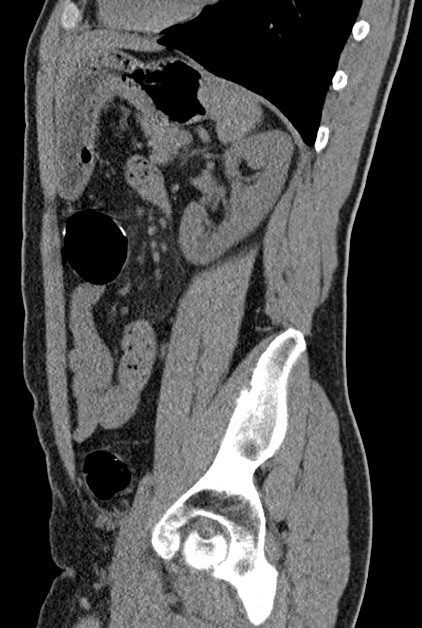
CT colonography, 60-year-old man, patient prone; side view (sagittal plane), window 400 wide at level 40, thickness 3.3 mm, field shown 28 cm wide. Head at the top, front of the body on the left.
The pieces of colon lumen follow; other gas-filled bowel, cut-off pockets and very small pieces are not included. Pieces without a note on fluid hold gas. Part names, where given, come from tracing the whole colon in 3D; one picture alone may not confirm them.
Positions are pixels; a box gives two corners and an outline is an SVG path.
The plane lies 5 cm left of the midline. 2 separate pieces of colon lumen.
| Part | Place | Width |
| --- | --- | --- |
| transverse colon | x1=63 y1=211 x2=124 y2=282 | 3.6 cm |
| sigmoid colon | outline M95 454L97 456L102 454L103 456L112 458L118 465L117 474L121 479L124 475H128L126 484L107 497L98 496L88 481L89 479H93L103 468L102 465H98L97 467L85 469L89 458Z | 1.6 cm |